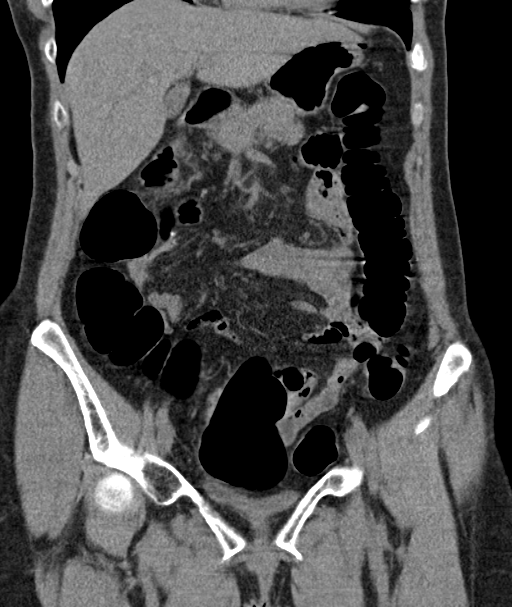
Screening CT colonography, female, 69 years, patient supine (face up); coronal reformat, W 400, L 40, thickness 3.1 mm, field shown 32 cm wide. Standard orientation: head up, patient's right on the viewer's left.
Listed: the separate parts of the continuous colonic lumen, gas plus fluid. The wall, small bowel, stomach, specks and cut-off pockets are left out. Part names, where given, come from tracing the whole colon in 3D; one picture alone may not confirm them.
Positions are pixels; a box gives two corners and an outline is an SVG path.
Colon lumen: 9 pieces.
1. Ascending colon, on the patient's right: outline M104 269L119 275L126 287H133L140 298L139 305L130 312L132 320L149 307L161 321L160 335L132 360L116 359L114 346L106 351L98 350L87 332L91 323L80 315L81 277L87 271Z; 3.2 cm wide; no fluid.
2. Right colic (hepatic) flexure, on the patient's right: x1=82 y1=192 x2=155 y2=259; 3.8 cm wide; gas only.
3. Cecum, near the midline: x1=201 y1=360 x2=285 y2=486; 4.5 cm wide; filled with gas.
4. Sigmoid colon, on the patient's left: x1=294 y1=438 x2=335 y2=474; 1.9 cm wide; no fluid.
5. Sigmoid colon, on the patient's left: x1=310 y1=429 x2=332 y2=438; 0.6 cm wide; filled with gas.
6. Left colic (splenic) flexure, on the patient's left: outline M353 74H362L378 86L383 93V100L381 103L376 104L370 103L367 98H364L354 108L345 113L338 114L333 110V102L339 91L340 83L342 79Z; 1.7 cm wide; filled with gas.
7. Transverse colon, on the patient's left: outline M350 151L368 152L372 156L369 163L381 170L380 177L386 185L378 190H389L397 198L399 210L391 218L402 220L404 233L399 238L409 246L407 269L400 274L407 283L402 291L404 311L398 327L388 335L376 331L369 316L361 311L368 296L365 286L370 282L365 268L372 257L362 247L361 231L348 204L349 198L356 195L347 191L349 183L343 178L346 166L354 163L345 159Z; 2.5 cm wide; gas-filled, no fluid.
8. Left colic (splenic) flexure running into the transverse colon, on the patient's left: x1=346 y1=113 x2=376 y2=146; 1.3 cm wide; filled with gas.
9. Sigmoid colon, on the patient's left: x1=370 y1=360 x2=400 y2=397; 1.7 cm wide; no fluid.